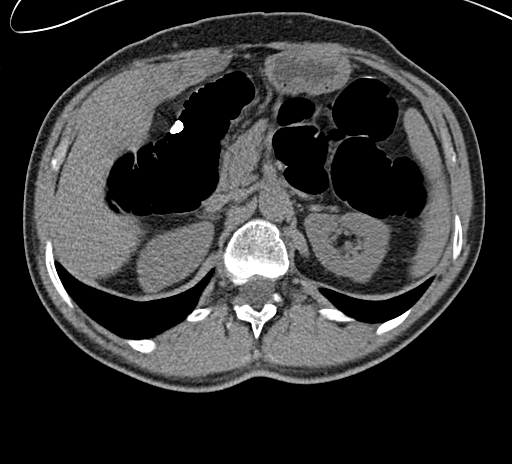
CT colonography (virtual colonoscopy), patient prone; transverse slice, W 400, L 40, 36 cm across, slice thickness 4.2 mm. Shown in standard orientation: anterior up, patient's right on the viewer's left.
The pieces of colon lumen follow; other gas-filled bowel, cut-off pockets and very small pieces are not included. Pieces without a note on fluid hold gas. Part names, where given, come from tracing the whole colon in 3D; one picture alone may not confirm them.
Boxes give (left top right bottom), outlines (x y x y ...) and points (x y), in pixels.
The slice lies about 12 cm above the iliac crests. Colon lumen: 6 pieces.
Transverse colon running into the right colic (hepatic) flexure, on the patient's right, at outline (236 73 240 74 232 77 249 83 253 94 234 117 226 118 222 134 213 137 217 156 216 182 211 191 203 198 197 195 199 204 187 210 176 211 170 198 166 199 170 211 154 211 150 199 147 213 135 212 130 200 128 208 123 206 112 190 118 165 130 159 129 172 138 172 138 154 150 147 157 163 160 158 156 144 170 143 169 129 176 121 182 121 185 104 193 94 198 95 208 84): 4.0 cm wide, a little fluid, tagged (2300 HU), up to 11 mm deep, fluid at (169 121 183 135). Sigmoid colon, on the patient's left, at (273 127 326 192): 2.6 cm wide. Sigmoid colon, on the patient's left, at (279 101 310 122): 1.4 cm wide. Descending colon near the splenic flexure, on the patient's left, at (332 138 422 216): 2.9 cm wide. Splenic flexure, on the patient's left, at (333 79 390 134): 3.0 cm wide. Transverse colon near the splenic flexure, on the patient's left, at outline (391 106 394 106 395 108 395 116 390 132 379 139 372 137 372 134 376 131 383 121): 0.9 cm wide.